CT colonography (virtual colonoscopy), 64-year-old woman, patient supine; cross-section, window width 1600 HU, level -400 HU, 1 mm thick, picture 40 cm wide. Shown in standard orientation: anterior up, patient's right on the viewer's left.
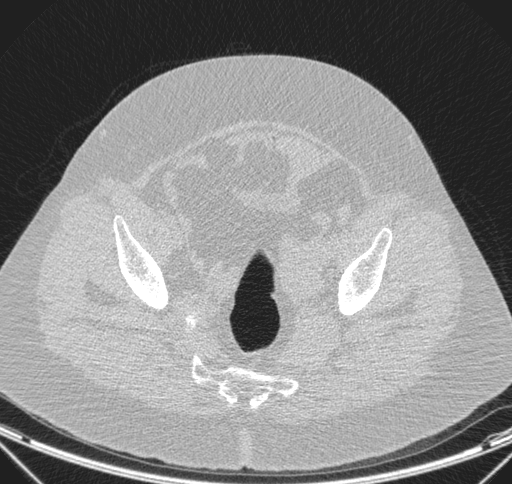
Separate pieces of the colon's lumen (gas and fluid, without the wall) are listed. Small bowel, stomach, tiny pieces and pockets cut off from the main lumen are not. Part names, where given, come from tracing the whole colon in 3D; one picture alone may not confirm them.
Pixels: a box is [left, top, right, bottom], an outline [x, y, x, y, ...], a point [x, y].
Level: about 9 cm below the iliac crests. Colon lumen: one piece.
Colonic loop, near the midline, at [230, 255, 278, 351]: 3.6 cm wide, gas-filled, no fluid.